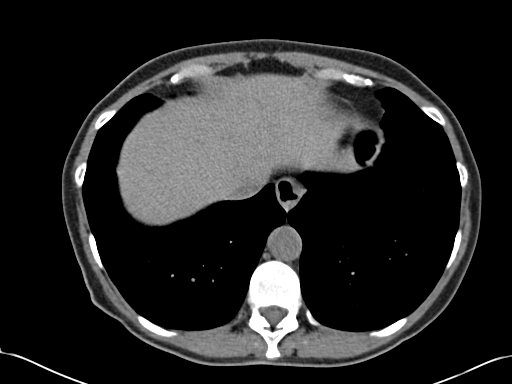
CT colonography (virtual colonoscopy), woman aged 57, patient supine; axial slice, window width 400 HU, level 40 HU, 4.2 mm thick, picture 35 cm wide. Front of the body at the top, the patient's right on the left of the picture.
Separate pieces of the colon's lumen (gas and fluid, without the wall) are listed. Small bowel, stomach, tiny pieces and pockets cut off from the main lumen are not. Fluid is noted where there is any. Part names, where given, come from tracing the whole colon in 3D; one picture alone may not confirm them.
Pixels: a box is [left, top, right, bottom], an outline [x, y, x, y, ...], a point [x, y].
Level: about 18 cm above the iliac crests. The open lumen of the colon shows in one place.
| Part | Side | Place | Width |
| --- | --- | --- | --- |
| splenic flexure | on the patient's left | [357, 136, 372, 161] | 1.0 cm |